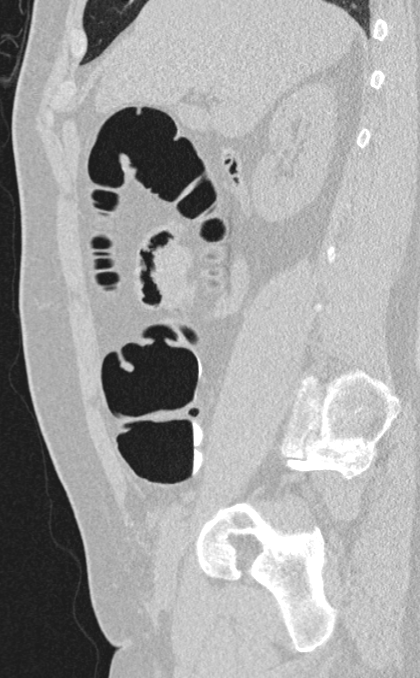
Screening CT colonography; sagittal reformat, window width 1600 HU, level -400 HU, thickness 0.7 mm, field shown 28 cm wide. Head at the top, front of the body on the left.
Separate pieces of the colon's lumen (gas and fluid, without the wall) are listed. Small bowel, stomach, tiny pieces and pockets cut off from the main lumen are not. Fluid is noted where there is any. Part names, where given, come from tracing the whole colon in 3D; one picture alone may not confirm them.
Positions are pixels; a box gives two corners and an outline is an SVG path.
Patient supine: fluid settles along the posterior wall.
The plane lies 6 cm right of the midline. Colon lumen: 9 pieces.
| Part | Place | Width | Content |
| --- | --- | --- | --- |
| hepatic flexure running into the ascending colon | outline M129 107L135 108L137 116L143 107L165 113L176 129L172 140L186 138L201 161V174L172 200L146 187L136 177L138 169L124 152L117 155L123 173L119 186L95 182L89 174L90 155L103 125L115 113Z | 3.5 cm | gas |
| transverse colon near the hepatic flexure | x1=93 y1=190 x2=116 y2=210 | 1.1 cm | gas |
| transverse colon | x1=93 y1=237 x2=109 y2=248 | 0.7 cm | gas |
| transverse colon | x1=96 y1=259 x2=110 y2=268 | 0.6 cm | gas |
| transverse colon | x1=97 y1=272 x2=117 y2=284 | 0.9 cm | gas |
| cecum-ascending junction | x1=102 y1=325 x2=201 y2=416 | 4.1 cm | under 5% fluid, tagged bright, near 520 HU, up to 3 mm deep, fluid at x1=197 y1=361 x2=201 y2=376 |
| cecum | x1=117 y1=420 x2=201 y2=482 | 4.0 cm | about 10% fluid, contrast-tagged, about 880 HU, up to 8 mm deep, fluid at x1=190 y1=421 x2=201 y2=473 |
| ascending colon | outline M202 179L209 181L214 191L215 198L209 206L196 216L192 218L185 216L178 209V204L202 182Z | 1.5 cm | gas |
| ascending colon | x1=202 y1=219 x2=223 y2=240 | 1.3 cm | gas |